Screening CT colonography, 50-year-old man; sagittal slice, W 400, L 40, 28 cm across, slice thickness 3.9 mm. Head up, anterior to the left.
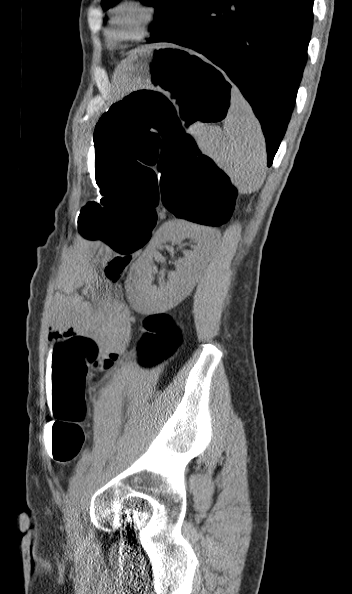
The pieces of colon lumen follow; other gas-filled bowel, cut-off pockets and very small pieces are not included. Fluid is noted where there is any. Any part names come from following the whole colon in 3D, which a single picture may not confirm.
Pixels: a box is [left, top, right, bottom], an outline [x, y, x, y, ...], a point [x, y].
Position: prone, as the fluid layers on the anterior side.
The plane lies 7 cm left of the midline. The open lumen of the colon shows in 4 places.
1. Sigmoid colon: [45, 421, 82, 460]; 2.8 cm wide; about 20% fluid, contrast-tagged, about 1020 HU, up to 8 mm deep, fluid at [45, 422, 54, 458].
2. Sigmoid colon: [47, 337, 95, 419]; 3.0 cm wide; about 10% fluid, contrast-tagged, about 910 HU, up to 5 mm deep, fluid at [47, 354, 53, 411].
3. Transverse colon: outline [138, 91, 159, 94, 170, 103, 179, 128, 192, 139, 199, 153, 193, 157, 208, 158, 228, 178, 227, 184, 235, 195, 229, 216, 220, 223, 196, 221, 172, 212, 163, 202, 164, 172, 158, 166, 164, 134, 150, 126, 147, 130, 157, 138, 155, 161, 134, 161, 155, 176, 155, 221, 141, 246, 121, 252, 102, 238, 83, 235, 78, 220, 89, 203, 105, 208, 97, 200, 97, 188, 88, 167, 96, 127, 114, 104]; 4.7 cm wide; under 5% fluid, tagged bright, near 1220 HU, fluid at [88, 145, 105, 199].
4. Descending colon near the sigmoid colon: [141, 315, 174, 359]; 1.7 cm wide.